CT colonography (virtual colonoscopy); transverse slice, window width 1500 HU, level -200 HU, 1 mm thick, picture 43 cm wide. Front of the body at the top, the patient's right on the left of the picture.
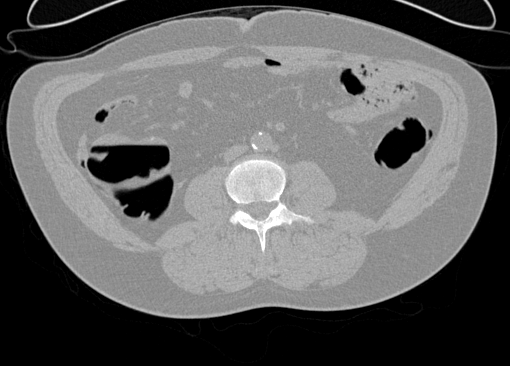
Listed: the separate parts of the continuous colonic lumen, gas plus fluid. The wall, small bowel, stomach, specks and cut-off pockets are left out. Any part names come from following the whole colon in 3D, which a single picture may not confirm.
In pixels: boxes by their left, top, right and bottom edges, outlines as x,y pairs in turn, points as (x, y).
The fluid lies against the front wall of the bowel, so the patient is prone (lying on the front).
Level: about 3 cm above the top of the iliac crests. 3 separate pieces of colon lumen.
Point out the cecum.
On the patient's right, (l=88, t=132, r=168, b=182), 3.4 cm wide, fluid fills about 25%, not tagged, about 10 HU, up to 13 mm deep, fluid at (l=94, t=132, r=167, b=146).
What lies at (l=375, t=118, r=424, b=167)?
Descending colon, 2.7 cm wide, filled with gas.
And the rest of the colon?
Upper cecum or lowest ascending colon, on the patient's right, outline (167,176,172,181,171,192,167,205,156,217,151,218,150,212,146,212,144,209,136,216,125,213,124,210,129,204,121,203,116,196,119,192,144,188), 2.4 cm wide, no fluid.
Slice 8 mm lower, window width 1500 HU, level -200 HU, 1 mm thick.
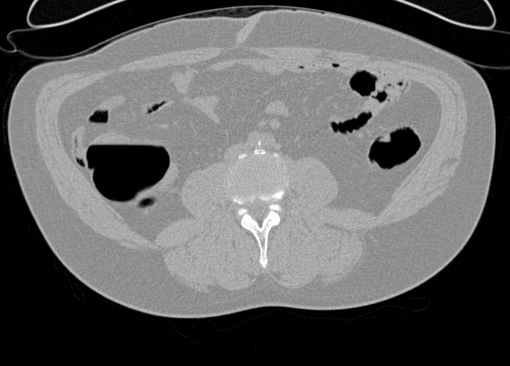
Colon lumen: 2 pieces.
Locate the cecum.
On the patient's right, (l=87, t=133, r=168, b=200), 4.9 cm wide, fluid fills about 15%, not tagged, about 10 HU, up to 12 mm deep, fluid at (l=91, t=133, r=159, b=146).
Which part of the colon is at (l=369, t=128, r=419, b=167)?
Descending colon, 2.4 cm wide, gas-filled, no fluid.
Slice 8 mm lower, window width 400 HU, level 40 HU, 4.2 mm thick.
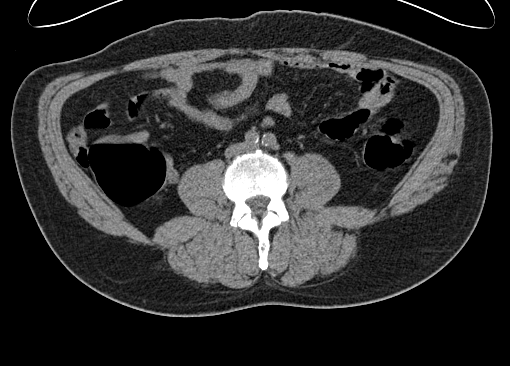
2 separate pieces of colon lumen.
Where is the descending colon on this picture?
On the patient's left, (l=365, t=137, r=403, b=167), 2.3 cm wide, gas-filled, no fluid.
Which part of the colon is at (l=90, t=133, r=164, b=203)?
Cecum, 5.1 cm wide, 15% of it is fluid, not tagged, about 20 HU, up to 16 mm deep, fluid at (l=92, t=133, r=150, b=151).